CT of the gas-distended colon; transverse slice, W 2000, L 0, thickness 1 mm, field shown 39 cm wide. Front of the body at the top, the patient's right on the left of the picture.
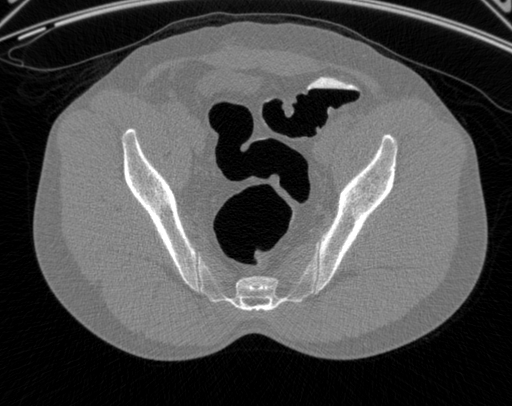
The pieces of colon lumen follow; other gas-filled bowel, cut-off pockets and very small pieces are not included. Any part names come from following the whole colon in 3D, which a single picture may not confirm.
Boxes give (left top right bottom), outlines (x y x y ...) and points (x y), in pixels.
Patient prone: fluid settles along the anterior wall.
Height: about 9 cm below the iliac crests. 3 separate pieces of colon lumen.
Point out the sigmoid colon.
Sigmoid colon near the rectum, across the midline, outline (221 103 242 106 250 114 251 132 239 146 242 153 255 142 272 139 304 159 309 184 305 199 299 201 293 197 281 185 276 172 267 177 251 174 238 180 224 174 216 156 220 135 212 126 209 113), 2.7 cm wide, no fluid; on the patient's left, outline (321 77 355 86 357 97 337 107 327 106 323 124 315 126 314 134 309 136 306 133 289 136 274 130 267 123 263 116 265 104 274 100 281 102 283 115 290 118 295 112 293 105 298 102 297 96 306 96 309 93 306 91 307 87), 2.4 cm wide, 15% of it is fluid, contrast-tagged, about 680 HU, up to 11 mm deep, fluid at (306 77 357 91).
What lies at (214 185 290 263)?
Rectum near the sigmoid colon, 4.3 cm wide, gas-filled, no fluid.